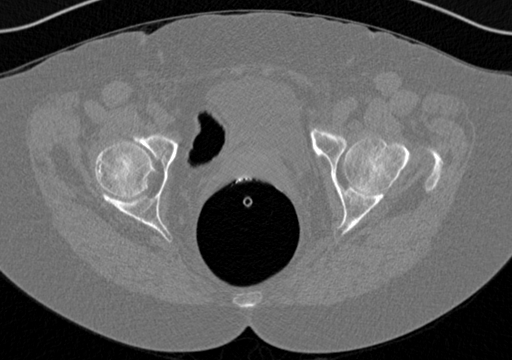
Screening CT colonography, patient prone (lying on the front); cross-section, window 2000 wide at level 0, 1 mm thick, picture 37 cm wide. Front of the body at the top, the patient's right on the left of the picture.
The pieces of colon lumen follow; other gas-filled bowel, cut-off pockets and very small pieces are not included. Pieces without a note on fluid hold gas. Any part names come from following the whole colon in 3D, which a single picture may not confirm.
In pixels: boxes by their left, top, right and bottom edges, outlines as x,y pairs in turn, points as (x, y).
The slice lies about 14 cm below the top of the iliac crests. The open lumen of the colon shows in one place.
1. Rectum, across the midline: (l=197, t=180, r=298, b=285); 7.0 cm wide.
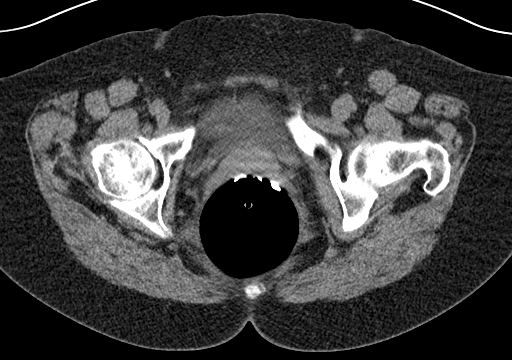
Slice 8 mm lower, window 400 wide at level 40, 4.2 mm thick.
Colon lumen: one piece.
1. Rectum, across the midline: (l=202, t=176, r=296, b=274); 6.4 cm wide; gas-filled; some tagged residue lies along the wall.
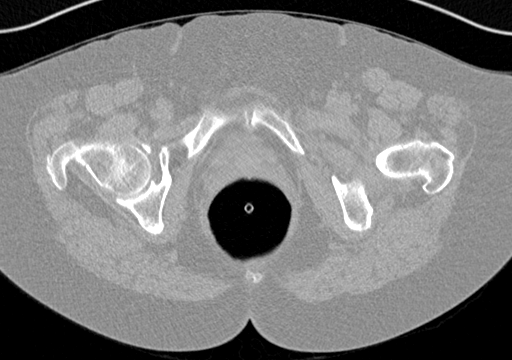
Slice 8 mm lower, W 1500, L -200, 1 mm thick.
The open lumen of the colon shows in one place.
1. Rectum, near the midline: (l=208, t=180, r=290, b=258); 5.3 cm wide.